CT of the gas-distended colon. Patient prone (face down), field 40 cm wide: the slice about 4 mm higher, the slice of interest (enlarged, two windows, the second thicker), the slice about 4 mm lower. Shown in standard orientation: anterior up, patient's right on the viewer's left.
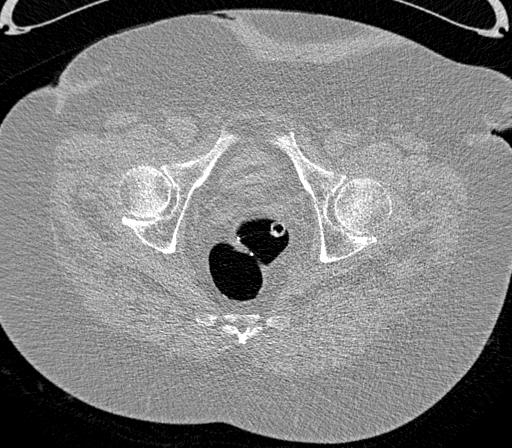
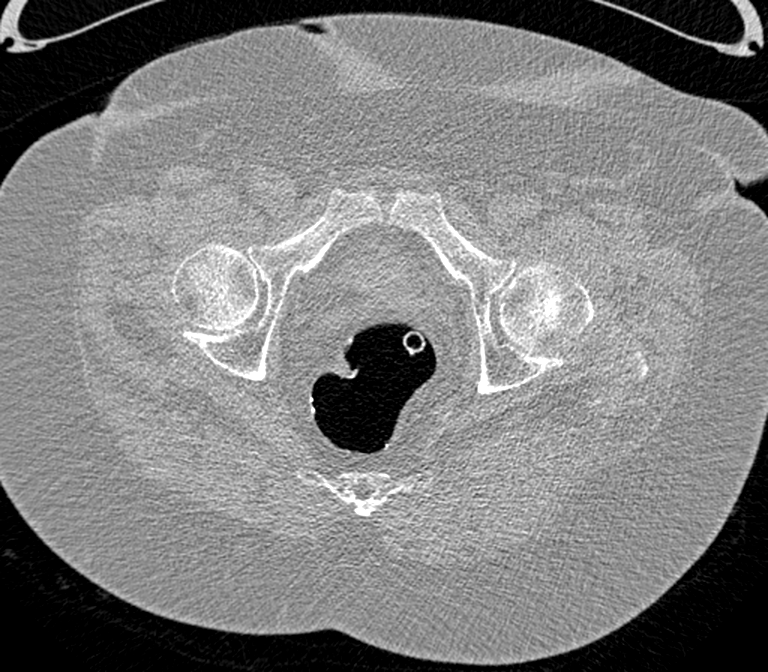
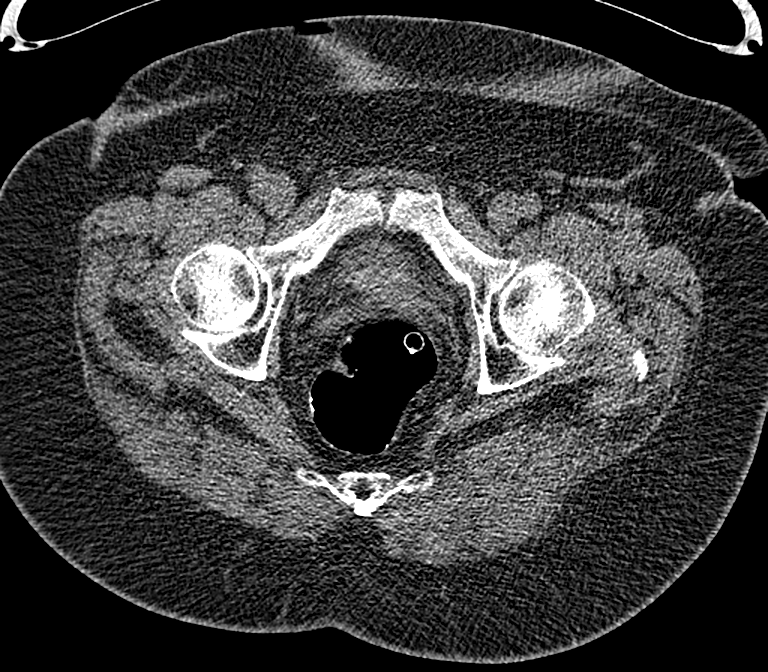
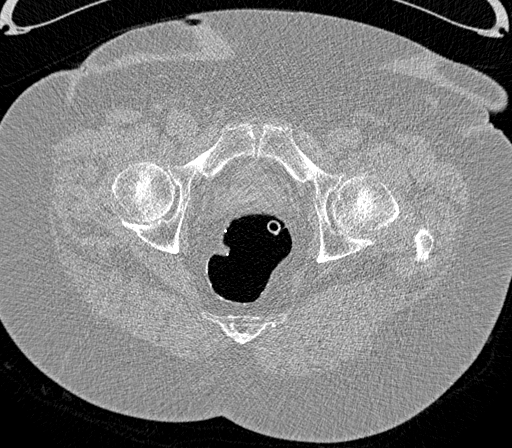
Level: about 12 cm below the iliac crests.
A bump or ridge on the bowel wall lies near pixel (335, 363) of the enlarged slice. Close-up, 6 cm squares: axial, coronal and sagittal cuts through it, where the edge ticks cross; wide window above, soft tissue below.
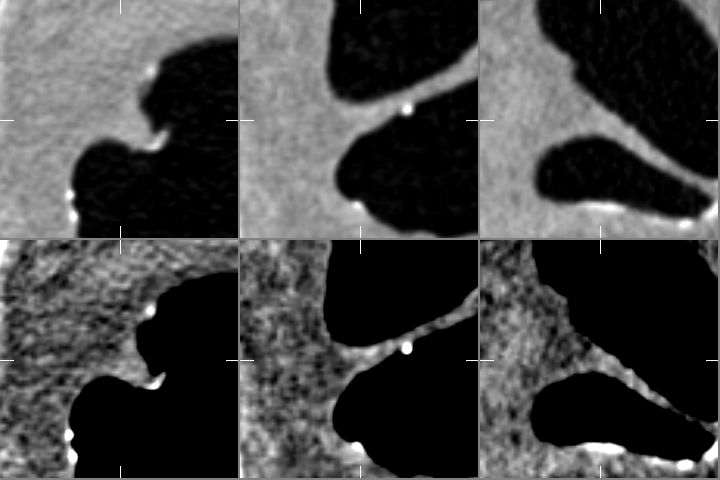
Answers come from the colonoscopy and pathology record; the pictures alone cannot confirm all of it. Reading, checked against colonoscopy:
No polyp was recorded on CT colonography or optical colonoscopy, so a look-alike is likely.